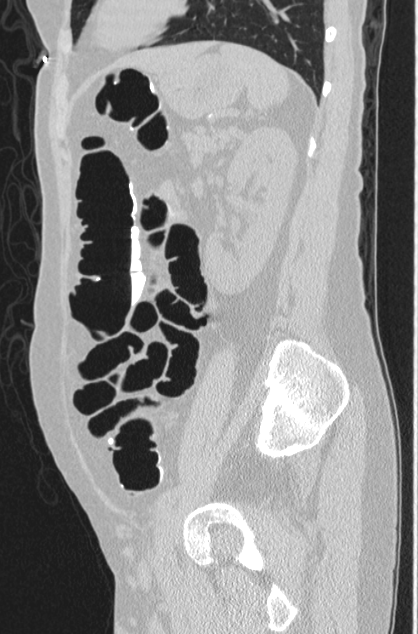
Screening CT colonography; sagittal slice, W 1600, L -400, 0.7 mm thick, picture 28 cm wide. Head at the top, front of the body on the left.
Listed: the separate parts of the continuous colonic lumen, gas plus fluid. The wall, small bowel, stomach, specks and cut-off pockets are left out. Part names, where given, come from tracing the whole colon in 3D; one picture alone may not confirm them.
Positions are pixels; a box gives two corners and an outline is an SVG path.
The fluid lies against the back wall of the bowel, so the patient is supine.
The plane lies 5 cm left of the midline. The open lumen of the colon shows in 5 places.
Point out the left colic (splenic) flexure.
Outline M126 69L136 70L145 76L151 94L157 99V107L154 111L136 125H133L135 115L127 120L112 118L110 114L113 108L109 100L106 101L102 113L96 106V98L107 83V76L112 75L113 85L119 84L120 74Z, 2.5 cm wide, gas, with bright residue at its wall; descending colon running into the left colic (splenic) flexure, x1=138 y1=113 x2=166 y2=149, 1.7 cm wide, no fluid.
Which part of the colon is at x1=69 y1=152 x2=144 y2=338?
Transverse colon, 3.6 cm wide, about 10% fluid, tagged (1700 HU), up to 11 mm deep, fluid at x1=128 y1=183 x2=134 y2=195, x1=130 y1=205 x2=136 y2=218 and x1=129 y1=227 x2=144 y2=303.
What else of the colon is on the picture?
Transverse colon, x1=82 y1=137 x2=103 y2=148, 0.8 cm wide, gas only.
Sigmoid colon near the descending colon, x1=113 y1=419 x2=158 y2=490, 2.6 cm wide, gas, with bright residue at its wall.